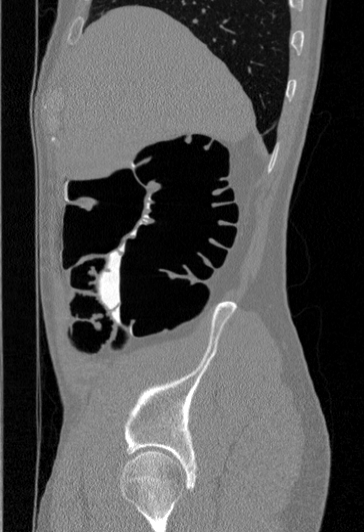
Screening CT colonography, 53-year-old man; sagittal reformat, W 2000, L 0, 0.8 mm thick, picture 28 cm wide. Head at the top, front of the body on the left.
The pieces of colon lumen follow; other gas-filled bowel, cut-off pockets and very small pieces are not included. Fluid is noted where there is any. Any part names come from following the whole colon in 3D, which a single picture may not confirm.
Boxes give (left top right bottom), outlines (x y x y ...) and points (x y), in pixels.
The fluid lies against the anterior wall of the bowel, so the patient is prone (face down).
The plane lies 11 cm right of the midline. Colon lumen: 2 pieces.
| Part | Place | Width | Content |
| --- | --- | --- | --- |
| colonic loop | outline (125 169 131 171 145 190 139 218 120 237 116 247 106 253 81 255 65 268 60 253 64 250 66 206 89 212 99 204 95 197 83 194 65 200 65 183 104 179) | 3.5 cm | a little fluid, tagged (420 HU), up to 5 mm deep, fluid at (64 181 70 201) |
| colonic loop | outline (192 135 210 138 204 150 216 141 228 152 227 175 217 179 227 184 210 193 230 188 233 198 210 206 235 204 235 222 216 221 234 227 235 234 230 247 207 238 226 251 217 267 195 253 212 269 206 278 185 263 186 273 157 269 171 280 204 284 208 297 191 318 136 336 136 319 118 322 101 300 99 278 109 270 109 255 134 239 141 225 156 221 144 216 152 211 147 204 155 203 148 197 162 184 140 180 136 170 152 156 135 163 138 154 182 136 189 144) | 4.8 cm | 5% of it is fluid, tagged bright, near 960 HU, up to 21 mm deep, fluid at (99 243 125 322) |